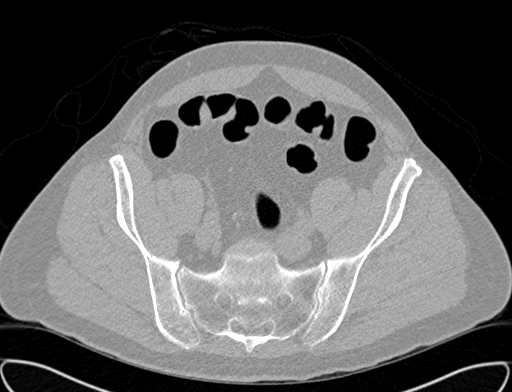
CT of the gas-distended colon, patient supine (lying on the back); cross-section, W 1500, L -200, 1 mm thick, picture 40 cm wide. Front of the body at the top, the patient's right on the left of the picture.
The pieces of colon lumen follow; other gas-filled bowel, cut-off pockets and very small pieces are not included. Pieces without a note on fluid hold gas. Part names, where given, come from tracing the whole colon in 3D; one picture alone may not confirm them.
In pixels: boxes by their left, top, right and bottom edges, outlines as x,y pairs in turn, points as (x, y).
Height: about 7 cm below the top of the iliac crests. The open lumen of the colon shows in 9 places.
1. Sigmoid colon, on the patient's right: (l=150, t=121, r=177, b=156); 2.0 cm wide.
2. Sigmoid colon, on the patient's right: (l=179, t=96, r=203, b=124); 1.5 cm wide.
3. Sigmoid colon, on the patient's right: outline (223,94,229,94,233,96,235,99,225,112,213,117,207,99,211,96); 1.4 cm wide.
4. Sigmoid colon, near the midline: outline (238,99,250,101,253,104,258,117,254,124,247,124,244,126,243,131,247,134,245,137,233,141,229,140,225,136,223,128,225,124,232,121,236,117,236,102); 1.6 cm wide.
5. Sigmoid colon, near the midline: (l=257, t=195, r=278, b=226); 1.5 cm wide.
6. Sigmoid colon, near the midline: (l=265, t=97, r=290, b=122); 1.7 cm wide.
7. Sigmoid colon, on the patient's left: (l=287, t=145, r=316, b=172); 1.8 cm wide.
8. Sigmoid colon, on the patient's left: outline (319,101,324,107,323,115,325,118,327,119,331,115,333,121,331,135,328,138,321,137,324,126,321,123,313,126,309,132,297,124,296,121,297,115,302,109,305,109,312,103); 1.6 cm wide.
9. Sigmoid colon, on the patient's left: (l=345, t=117, r=374, b=160); 2.1 cm wide.
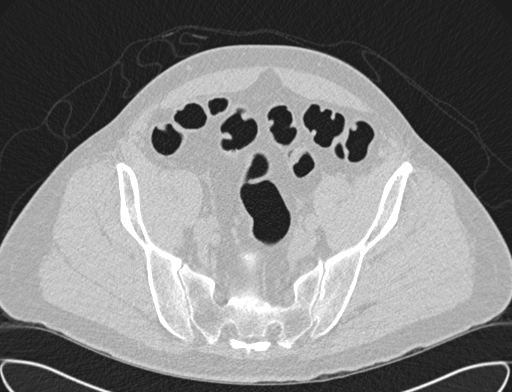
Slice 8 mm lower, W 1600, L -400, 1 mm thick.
Colon lumen: 10 pieces.
1. Sigmoid colon, on the patient's right: (l=152, t=124, r=180, b=154); 1.7 cm wide.
2. Sigmoid colon, on the patient's right: (l=175, t=104, r=205, b=127); 1.7 cm wide.
3. Sigmoid colon, on the patient's right: (l=209, t=99, r=226, b=114); 1.0 cm wide.
4. Sigmoid colon, near the midline: outline (238,112,240,118,244,122,250,119,254,121,256,125,256,133,247,144,239,148,235,147,225,149,222,145,223,140,230,141,233,137,228,131,222,131,221,127,230,117); 1.7 cm wide.
5. Sigmoid colon near the rectum, near the midline: (l=241, t=181, r=289, b=242); 2.8 cm wide.
6. Sigmoid colon, near the midline: outline (257,155,260,155,265,159,267,167,261,175,248,178,247,175,249,169); 1.2 cm wide.
7. Sigmoid colon, near the midline: (l=268, t=106, r=295, b=144); 1.4 cm wide.
8. Sigmoid colon, on the patient's left: (l=294, t=154, r=313, b=176); 1.1 cm wide.
9. Sigmoid colon, on the patient's left: outline (312,105,317,105,321,113,325,110,329,110,329,117,333,121,337,113,343,118,341,131,332,137,330,144,327,146,322,146,316,142,314,137,317,130,315,128,310,130,305,124,304,115); 1.6 cm wide.
10. Sigmoid colon, on the patient's left: outline (358,122,366,123,371,128,373,135,366,146,366,152,364,156,356,161,352,161,349,159,350,151,346,146,346,143,349,138,350,130,355,131,358,128); 1.6 cm wide.
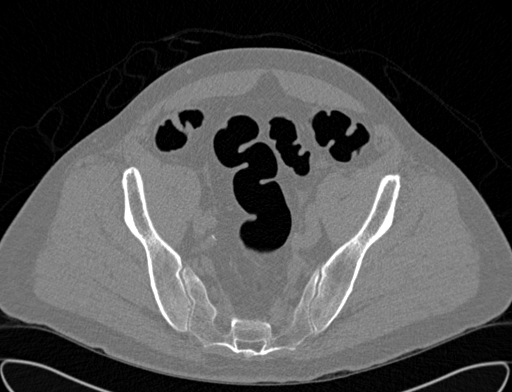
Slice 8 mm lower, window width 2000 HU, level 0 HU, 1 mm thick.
5 separate pieces of colon lumen.
1. Sigmoid colon, on the patient's right: (l=156, t=120, r=186, b=150); 1.8 cm wide.
2. Sigmoid colon, on the patient's right: (l=179, t=110, r=202, b=127); 1.1 cm wide.
3. Sigmoid colon near the rectum, near the midline: outline (236,116,250,118,258,129,255,137,239,144,236,151,242,153,256,143,263,143,275,158,274,176,258,180,260,185,273,181,278,185,290,215,289,232,274,249,250,247,241,237,242,225,254,221,257,215,239,203,233,180,249,163,227,166,215,151,216,134,225,130,228,121); 2.8 cm wide.
4. Sigmoid colon, on the patient's left: outline (274,118,283,118,293,124,296,137,291,144,293,146,300,146,297,150,297,155,302,156,306,152,309,153,308,171,305,174,297,173,292,166,285,163,281,153,276,147,277,140,270,137,270,121); 1.7 cm wide.
5. Sigmoid colon, on the patient's left: outline (321,111,324,111,327,116,330,116,332,111,340,112,346,116,350,121,344,132,347,137,358,128,357,124,362,125,367,132,367,141,352,150,348,160,338,160,332,155,330,148,336,141,333,138,329,139,325,145,320,145,317,141,313,119); 1.9 cm wide.